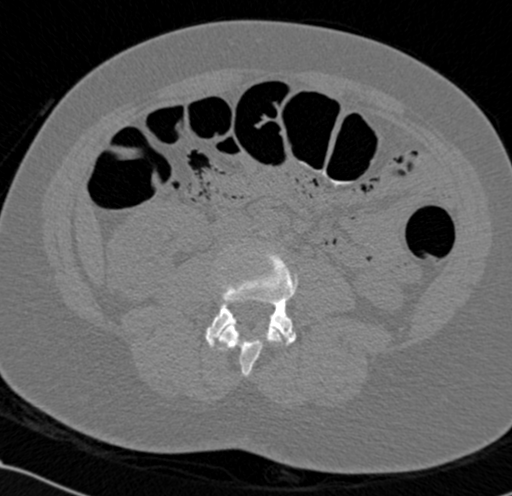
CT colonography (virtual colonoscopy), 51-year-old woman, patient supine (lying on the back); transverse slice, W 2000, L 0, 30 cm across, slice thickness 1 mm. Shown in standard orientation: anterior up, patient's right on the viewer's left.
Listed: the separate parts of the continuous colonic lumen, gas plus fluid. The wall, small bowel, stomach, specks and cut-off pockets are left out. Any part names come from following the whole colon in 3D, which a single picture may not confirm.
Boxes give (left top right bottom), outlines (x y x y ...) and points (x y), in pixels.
Level: about 4 cm above the iliac crests. The open lumen of the colon shows in 4 places.
1. Ascending colon, on the patient's right: outline (124 128 139 131 147 145 166 161 169 175 164 181 155 165 149 180 153 193 148 198 129 206 105 207 92 198 88 188 98 158 104 152 119 161 144 157 144 151 139 146 112 142); 2.8 cm wide; no fluid.
2. Transverse colon, on the patient's left: (283 92 338 168); 2.9 cm wide; gas-filled, no fluid.
3. Transverse colon, on the patient's left: (327 114 376 184); 2.3 cm wide; 5% of it is fluid, contrast-tagged, about 460 HU, up to 5 mm deep, fluid at (330 177 351 184).
4. Descending colon, on the patient's left: (406 206 453 256); 2.6 cm wide; filled with gas.
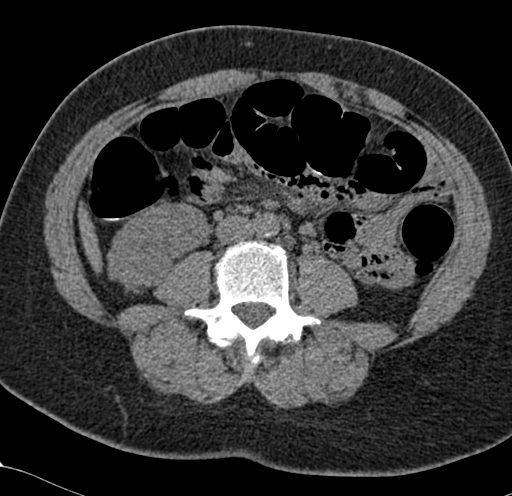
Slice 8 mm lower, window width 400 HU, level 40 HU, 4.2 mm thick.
3 separate pieces of colon lumen.
1. Ascending colon, on the patient's right: (94 138 160 216); 3.1 cm wide; gas only.
2. Transverse colon, on the patient's left: outline (311 97 334 103 340 110 339 123 345 114 357 115 367 123 367 130 349 154 348 165 343 171 324 173 314 167 308 157 305 140 295 127 295 111); 2.7 cm wide; filled with gas.
3. Descending colon, on the patient's left: (404 206 451 257); 2.6 cm wide; no fluid.
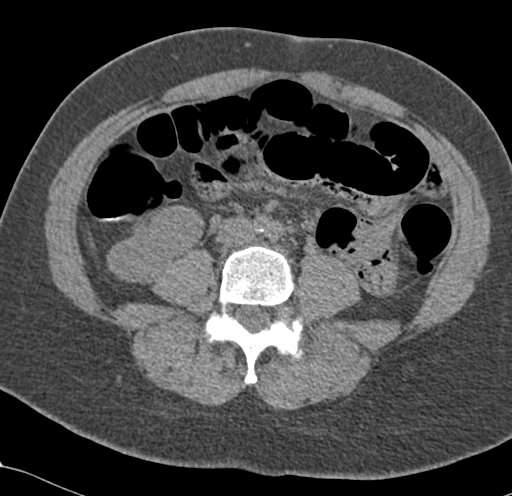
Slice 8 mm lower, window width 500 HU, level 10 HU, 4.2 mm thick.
The open lumen of the colon shows in 4 places.
1. Cecum-ascending junction, on the patient's right: (89 158 159 216); 2.9 cm wide; filled with gas.
2. Cecum-ascending junction, on the patient's right: (166 182 179 196); 0.8 cm wide; filled with gas.
3. Transverse colon, on the patient's left: (310 107 347 136); 1.5 cm wide; filled with gas.
4. Descending colon, on the patient's left: (403 206 449 254); 2.4 cm wide; no fluid.